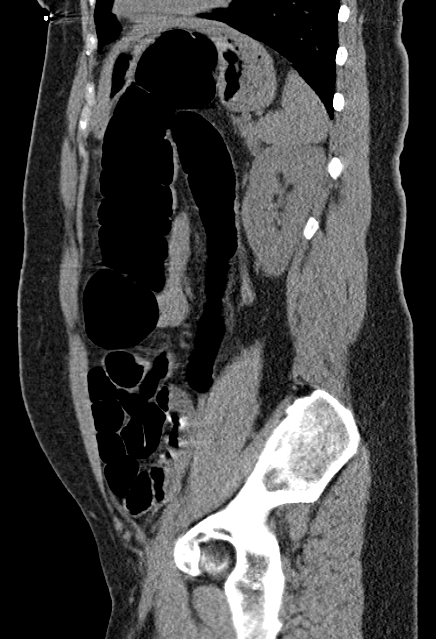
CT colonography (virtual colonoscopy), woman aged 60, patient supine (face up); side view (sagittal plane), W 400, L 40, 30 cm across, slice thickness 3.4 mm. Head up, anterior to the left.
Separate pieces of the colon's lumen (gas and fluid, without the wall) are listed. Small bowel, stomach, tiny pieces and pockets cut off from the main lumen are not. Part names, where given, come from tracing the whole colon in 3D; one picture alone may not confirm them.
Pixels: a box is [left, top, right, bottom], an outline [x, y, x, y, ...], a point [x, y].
The plane lies 5 cm left of the midline. Colon lumen: 6 pieces.
| Part | Place | Width | Content |
| --- | --- | --- | --- |
| transverse colon | [84, 271, 156, 346] | 4.3 cm | filled with gas |
| transverse colon | [99, 87, 171, 284] | 4.5 cm | filled with gas |
| sigmoid colon | [108, 353, 141, 385] | 1.6 cm | gas only |
| splenic flexure | [136, 30, 214, 107] | 4.2 cm | no fluid |
| sigmoid colon | outline [181, 114, 194, 114, 208, 123, 220, 137, 231, 166, 230, 207, 235, 242, 223, 261, 219, 277, 215, 278, 216, 283, 211, 273, 209, 232, 174, 133] | 3.1 cm | gas-filled, no fluid |
| sigmoid-descending junction | outline [210, 317, 217, 320, 216, 323, 219, 327, 219, 334, 210, 358, 208, 381, 204, 387, 198, 387, 193, 383, 190, 371, 193, 368, 193, 363, 197, 357, 196, 353, 200, 347, 199, 342, 204, 332, 204, 324] | 1.3 cm | gas-filled, no fluid |